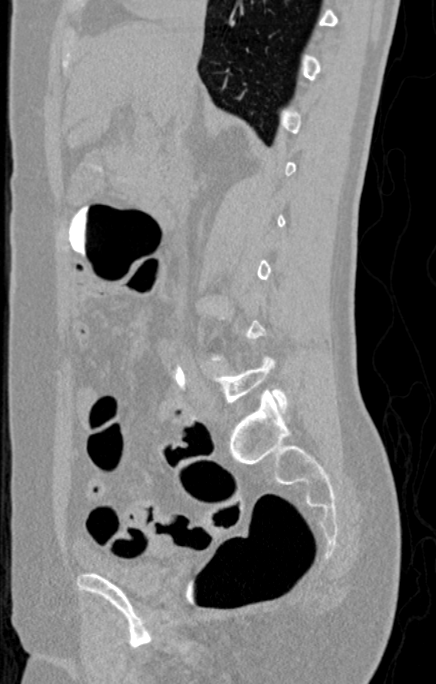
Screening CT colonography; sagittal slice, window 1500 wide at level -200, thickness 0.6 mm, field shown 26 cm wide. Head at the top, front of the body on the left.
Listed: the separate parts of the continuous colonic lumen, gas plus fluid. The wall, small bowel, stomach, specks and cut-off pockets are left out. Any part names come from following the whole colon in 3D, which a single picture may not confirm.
Positions are pixels; a box gives two corners and an outline is an SVG path.
The fluid lies against the anterior wall of the bowel, so the patient is prone (lying on the front).
The plane lies 3 cm right of the midline. 3 separate pieces of colon lumen.
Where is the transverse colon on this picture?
x1=69 y1=205 x2=160 y2=279, 3.5 cm wide, about 15% fluid, contrast-tagged, about 830 HU, up to 12 mm deep, fluid at x1=69 y1=206 x2=89 y2=254.
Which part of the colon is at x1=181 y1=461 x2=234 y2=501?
Sigmoid colon near the rectum, 2.2 cm wide, gas-filled, no fluid.
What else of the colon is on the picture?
Rectum near the sigmoid colon, outline M267 494L292 505L306 524L314 542L309 567L277 597L229 608L205 607L197 604L196 598L190 602L186 597L188 586L191 583L197 587V576L224 542L249 536L256 502Z, 4.0 cm wide, a little fluid, contrast-tagged, about 450 HU, up to 6 mm deep, fluid at x1=186 y1=583 x2=195 y2=602.